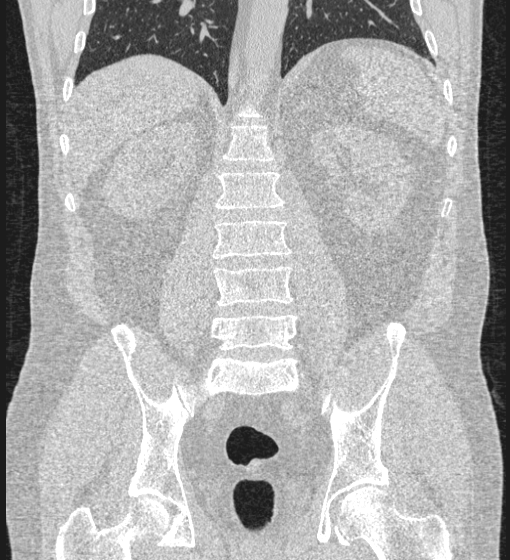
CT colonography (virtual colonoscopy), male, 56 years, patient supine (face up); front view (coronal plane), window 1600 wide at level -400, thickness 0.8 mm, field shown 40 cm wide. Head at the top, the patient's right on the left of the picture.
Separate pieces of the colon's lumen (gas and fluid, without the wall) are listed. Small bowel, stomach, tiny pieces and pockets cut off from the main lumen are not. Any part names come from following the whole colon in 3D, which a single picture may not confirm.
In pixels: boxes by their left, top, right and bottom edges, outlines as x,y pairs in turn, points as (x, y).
The open lumen of the colon shows in 2 places.
| Part | Side | Place | Width | Content |
| --- | --- | --- | --- | --- |
| rectum | near the midline | (l=227, t=427, r=277, b=464) | 2.6 cm | gas-filled, no fluid |
| rectum | near the midline | (l=234, t=480, r=273, b=528) | 2.9 cm | gas only |